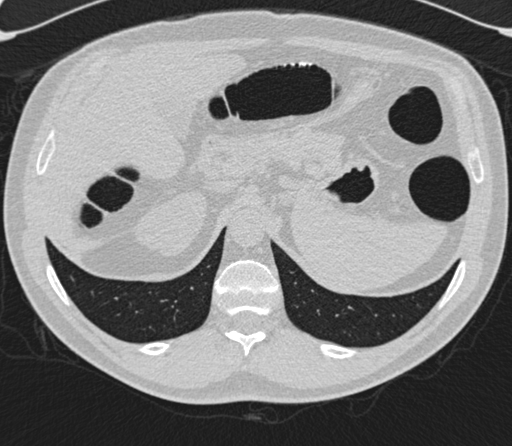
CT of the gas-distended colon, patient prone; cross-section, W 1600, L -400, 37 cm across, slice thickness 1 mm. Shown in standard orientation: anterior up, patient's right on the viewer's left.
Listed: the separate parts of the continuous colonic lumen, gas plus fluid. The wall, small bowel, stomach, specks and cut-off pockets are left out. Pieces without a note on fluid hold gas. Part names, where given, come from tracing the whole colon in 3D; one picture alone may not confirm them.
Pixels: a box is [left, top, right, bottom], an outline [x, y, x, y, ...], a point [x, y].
Level: about 16 cm above the top of the iliac crests. The open lumen of the colon shows in 7 places.
| Part | Side | Place | Width | Content |
| --- | --- | --- | --- | --- |
| hepatic flexure | on the patient's right | [81, 205, 101, 226] | 1.2 cm | gas |
| hepatic flexure | on the patient's right | [87, 177, 132, 211] | 2.3 cm | gas |
| hepatic flexure | on the patient's right | [118, 169, 137, 180] | 0.7 cm | gas |
| transverse colon | near the midline | [210, 98, 227, 117] | 1.1 cm | gas |
| transverse colon | near the midline | [225, 62, 330, 119] | 3.5 cm | a little fluid, tagged bright, near 310 HU, up to 4 mm deep, fluid at [298, 62, 310, 67] |
| transverse colon | on the patient's left | [389, 87, 441, 143] | 3.5 cm | gas |
| descending colon | on the patient's left | [409, 157, 469, 220] | 4.2 cm | gas |